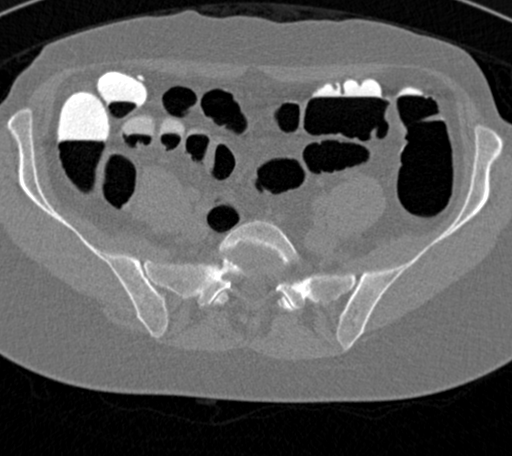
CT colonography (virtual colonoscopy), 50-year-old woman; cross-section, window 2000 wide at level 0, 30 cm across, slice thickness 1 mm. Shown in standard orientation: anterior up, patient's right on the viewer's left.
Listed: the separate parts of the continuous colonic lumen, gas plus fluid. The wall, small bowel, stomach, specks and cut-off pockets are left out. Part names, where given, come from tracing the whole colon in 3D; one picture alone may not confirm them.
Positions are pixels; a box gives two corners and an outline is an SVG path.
Position: prone (lying on the front), as the fluid layers on the front side.
The slice lies about 4 cm below the iliac crests. The open lumen of the colon shows in 5 places.
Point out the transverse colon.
On the patient's right, x1=109 y1=95 x2=134 y2=116, 1.1 cm wide, 40% of it is fluid, tagged (860 HU), up to 6 mm deep, fluid at x1=111 y1=95 x2=134 y2=105; near the midline, x1=277 y1=104 x2=298 y2=131, 1.2 cm wide, gas only; on the patient's left, x1=304 y1=79 x2=387 y2=140, 3.1 cm wide, fluid fills about 25%, tagged (920 HU), up to 12 mm deep, fluid at x1=313 y1=79 x2=381 y2=98.
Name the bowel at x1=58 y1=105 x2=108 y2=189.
Cecum, 2.9 cm wide, about 55% fluid, contrast-tagged, about 950 HU, up to 23 mm deep, fluid at x1=58 y1=105 x2=108 y2=143.
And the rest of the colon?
Sigmoid colon near the descending colon, on the patient's left, x1=398 y1=88 x2=451 y2=215, 3.1 cm wide, about 5% fluid, tagged bright, near 740 HU, up to 6 mm deep, fluid at x1=399 y1=88 x2=427 y2=98.
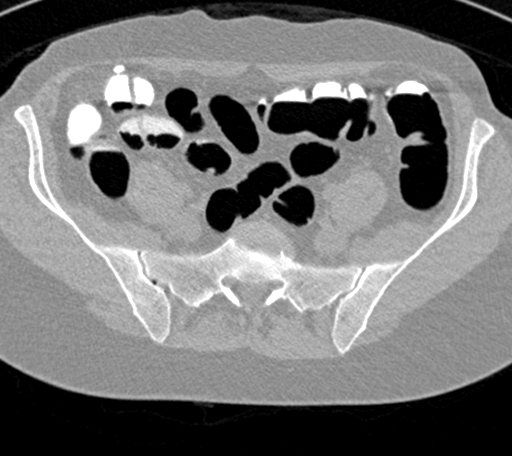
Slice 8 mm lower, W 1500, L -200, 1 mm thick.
4 separate pieces of colon lumen.
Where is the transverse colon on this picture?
On the patient's right, x1=113 y1=94 x2=141 y2=110, 0.8 cm wide, about 60% fluid, tagged bright, near 930 HU, up to 6 mm deep, fluid at x1=115 y1=94 x2=141 y2=104; on the patient's left, x1=268 y1=82 x2=374 y2=140, 2.5 cm wide, about 30% fluid, contrast-tagged, about 890 HU, up to 13 mm deep, fluid at x1=275 y1=82 x2=367 y2=103.
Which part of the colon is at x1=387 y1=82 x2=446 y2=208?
Sigmoid colon near the descending colon, 2.5 cm wide, about 10% fluid, contrast-tagged, about 1230 HU, up to 9 mm deep, fluid at x1=387 y1=82 x2=426 y2=96.
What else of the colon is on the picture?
Cecum, on the patient's right, x1=90 y1=106 x2=101 y2=133, 0.7 cm wide, filled with fluid, tagged bright, near 960 HU.
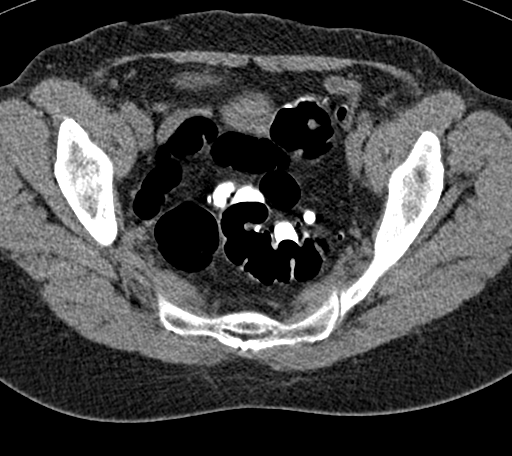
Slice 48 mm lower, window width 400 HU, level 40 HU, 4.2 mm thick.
3 separate pieces of colon lumen.
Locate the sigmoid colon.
On the patient's right, x1=156 y1=205 x2=217 y2=268, 2.6 cm wide, gas-filled, no fluid; near the midline, outline M244 188L261 195L262 201L257 204L264 206L265 216L262 220L246 218L241 224L242 229L247 234H267L269 246L276 252L285 242L279 239L280 224L290 226L296 237L292 242L302 250L308 241L316 252L319 258L314 272L296 276L297 258L290 255L288 277L285 280L274 275L268 282L246 269L250 261L248 254L240 262L230 258L226 251L229 237L223 230L222 221L224 214L235 205L232 201L236 194Z, 1.7 cm wide, 15% of it is fluid, tagged bright, near 880 HU, up to 11 mm deep, fluid at x1=232 y1=188 x2=262 y2=205 and x1=279 y1=224 x2=296 y2=241; near the midline, outline M306 103L314 105L327 117V120H324L314 114H309L304 124L306 131L310 134L329 132V136L321 142L319 149L311 154L307 152L304 146L297 145L291 148L286 146L273 138L271 133L272 126L280 111H295Z, 1.9 cm wide, gas-filled, no fluid.